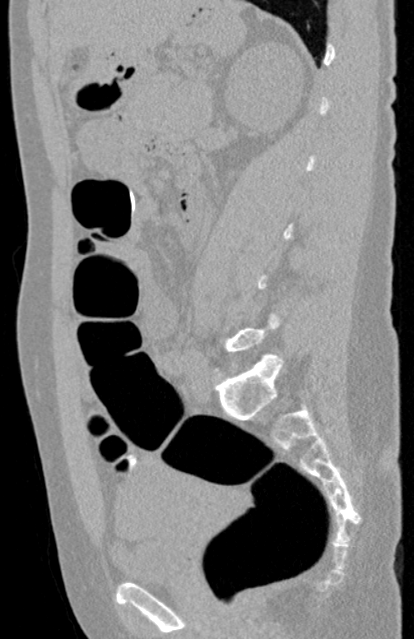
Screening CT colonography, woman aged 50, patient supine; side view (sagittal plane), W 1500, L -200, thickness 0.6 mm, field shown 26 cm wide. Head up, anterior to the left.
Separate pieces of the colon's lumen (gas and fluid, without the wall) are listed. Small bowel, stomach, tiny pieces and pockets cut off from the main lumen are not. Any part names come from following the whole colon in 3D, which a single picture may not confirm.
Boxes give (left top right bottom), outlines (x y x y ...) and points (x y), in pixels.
The plane lies 3 cm left of the midline. The open lumen of the colon shows in 7 places.
Transverse colon at (72 180 135 236): 3.0 cm wide, a little fluid, tagged bright, near 1140 HU, up to 4 mm deep, fluid at (129 193 135 208). Sigmoid colon at (74 256 137 317): 3.6 cm wide, no fluid. Sigmoid colon at outline (121 321 130 321 141 341 123 355 145 353 182 404 181 416 154 449 134 443 113 419 93 387 93 366 85 359 78 338 83 323): 4.1 cm wide, no fluid. Sigmoid colon at (89 417 107 434): 1.0 cm wide, gas only. Sigmoid colon at outline (109 436 119 437 125 444 125 447 132 450 135 458 135 465 131 470 129 470 128 468 118 470 116 467 123 460 128 459 123 454 120 454 112 461 109 461 101 453 100 445 102 441): 1.4 cm wide, 25% of it is fluid, tagged bright, near 330 HU, up to 9 mm deep, fluid at (122 448 135 470). Sigmoid colon near the rectum at (162 416 272 484): 3.8 cm wide, filled with gas. Rectum at outline (279 463 305 478 322 497 327 513 323 550 310 567 295 576 245 587 228 598 220 598 206 577 207 547 235 520 256 507 252 486): 5.0 cm wide, gas-filled, no fluid.